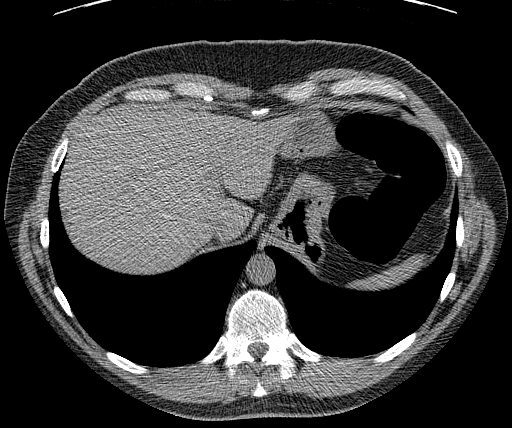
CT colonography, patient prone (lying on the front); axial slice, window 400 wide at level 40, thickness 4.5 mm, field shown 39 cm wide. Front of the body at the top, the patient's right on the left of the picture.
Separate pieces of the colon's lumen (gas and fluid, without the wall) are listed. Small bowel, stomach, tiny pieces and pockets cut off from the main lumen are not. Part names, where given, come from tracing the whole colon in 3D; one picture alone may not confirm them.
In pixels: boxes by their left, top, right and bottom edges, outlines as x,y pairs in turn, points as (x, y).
The slice lies about 20 cm above the iliac crests. One piece of colon lumen.
1. Colonic loop, on the patient's left: outline (361,116,385,118,423,133,437,147,445,173,441,191,419,212,395,253,384,261,356,256,340,243,330,227,335,205,346,198,357,198,364,203,370,227,382,234,374,208,376,195,387,179,401,183,406,180,398,169,382,168,374,157,340,140,340,125,348,118); 3.5 cm wide; filled with gas.